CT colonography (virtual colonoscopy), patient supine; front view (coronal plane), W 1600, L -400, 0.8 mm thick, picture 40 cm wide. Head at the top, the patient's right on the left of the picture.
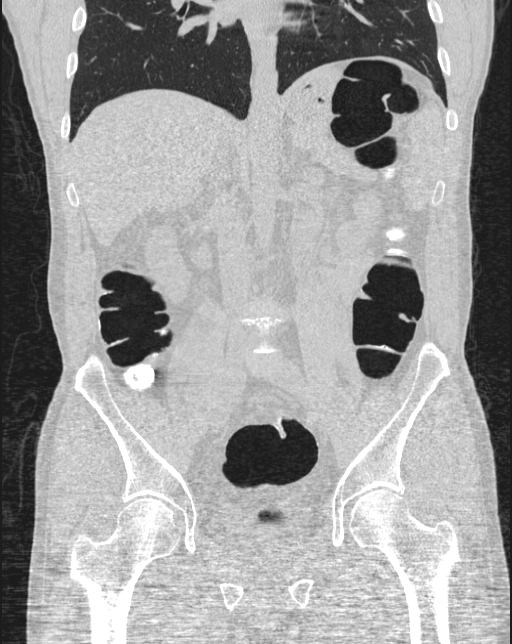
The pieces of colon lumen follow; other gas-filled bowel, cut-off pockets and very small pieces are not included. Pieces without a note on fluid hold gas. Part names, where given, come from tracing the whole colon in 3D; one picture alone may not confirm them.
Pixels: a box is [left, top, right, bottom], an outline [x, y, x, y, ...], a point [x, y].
8 separate pieces of colon lumen.
Ascending colon, on the patient's right, at [100, 271, 170, 366]: 3.0 cm wide, gas, with bright residue at its wall. Upper cecum or lowest ascending colon, on the patient's right, at [124, 366, 153, 387]: 1.7 cm wide, fluid-filled, almost no gas, contrast-tagged, about 3070 HU. Sigmoid colon near the rectum, near the midline, at [223, 420, 317, 485]: 4.5 cm wide, gas, with bright residue at its wall. Descending colon running into the left colic (splenic) flexure, on the patient's left, at [331, 60, 417, 145]: 3.4 cm wide. Descending colon near the sigmoid colon, on the patient's left, at [353, 264, 422, 352]: 3.6 cm wide, a trace of fluid. Descending colon, on the patient's left, at [356, 137, 395, 167]: 2.0 cm wide. Junction of the sigmoid and descending colon, on the patient's left, at [357, 349, 399, 377]: 2.1 cm wide. Descending colon, on the patient's left, at [385, 227, 405, 241]: 1.2 cm wide, fluid-filled, almost no gas, tagged bright, near 610 HU.